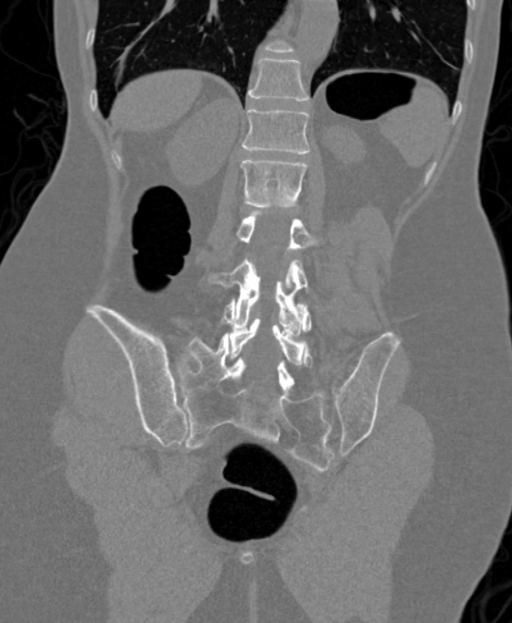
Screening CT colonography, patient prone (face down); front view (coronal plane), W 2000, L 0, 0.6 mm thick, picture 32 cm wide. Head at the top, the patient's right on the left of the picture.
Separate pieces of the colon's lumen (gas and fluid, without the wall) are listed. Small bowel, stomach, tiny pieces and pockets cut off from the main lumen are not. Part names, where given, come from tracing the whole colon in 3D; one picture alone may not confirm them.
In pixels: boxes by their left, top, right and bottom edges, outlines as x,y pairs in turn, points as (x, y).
The open lumen of the colon shows in 2 places.
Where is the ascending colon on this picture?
On the patient's right, (l=133, t=187, r=189, b=289), 3.4 cm wide, gas only.
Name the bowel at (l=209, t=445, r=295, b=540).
Rectum near the sigmoid colon, 3.1 cm wide, gas-filled, no fluid.